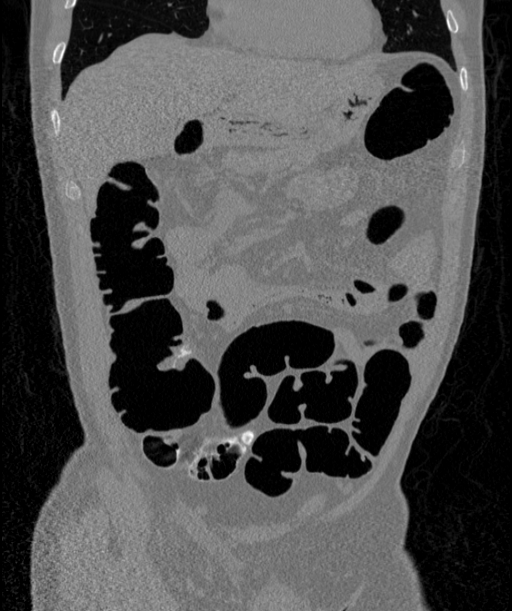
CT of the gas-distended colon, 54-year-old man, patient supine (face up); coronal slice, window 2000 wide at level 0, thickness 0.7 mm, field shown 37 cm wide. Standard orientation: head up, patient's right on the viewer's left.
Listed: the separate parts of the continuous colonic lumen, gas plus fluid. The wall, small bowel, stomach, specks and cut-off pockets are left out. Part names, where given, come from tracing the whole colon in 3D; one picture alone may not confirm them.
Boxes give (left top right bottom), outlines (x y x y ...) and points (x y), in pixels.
8 separate pieces of colon lumen.
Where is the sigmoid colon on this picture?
Near the midline, outline (292 321 330 332 332 352 321 364 308 367 291 366 290 356 285 354 285 366 272 374 263 374 250 364 249 371 242 376 246 380 257 377 264 383 264 404 248 421 230 424 221 400 219 376 225 352 252 327), 3.0 cm wide, no fluid; on the patient's left, outline (315 426 327 427 330 434 333 428 344 432 348 441 344 454 347 456 352 446 362 462 366 457 370 462 369 468 358 476 309 471 307 451 298 439 299 468 279 472 291 480 285 491 270 495 247 481 247 462 251 457 260 463 263 460 252 449 260 435 273 430 305 431), 2.7 cm wide, gas only; on the patient's left, outline (345 361 353 364 357 382 353 395 346 398 350 413 344 419 334 422 311 419 305 416 305 402 296 406 300 416 297 422 275 422 271 419 269 407 285 377 294 378 291 385 294 392 303 386 301 375 306 372 324 373 324 382 329 384 333 379 331 372 346 370 348 365 343 363), 2.8 cm wide, gas only; sigmoid colon near the descending colon, on the patient's left, outline (384 349 405 359 410 379 390 430 377 453 373 454 355 439 352 433 360 434 361 431 352 423 361 421 355 413 368 385 364 376 366 364), 3.1 cm wide, gas only.
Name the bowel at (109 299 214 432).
Cecum near the ascending colon, 4.1 cm wide, gas only.
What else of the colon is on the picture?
Ascending colon near the hepatic flexure, on the patient's right, outline (126 162 144 169 157 194 155 200 146 200 157 211 155 227 139 220 132 232 147 234 135 238 130 246 141 249 152 238 159 239 163 253 155 257 166 258 164 264 171 269 173 278 167 293 128 298 118 310 111 311 114 306 105 303 104 295 111 294 113 289 100 288 98 274 107 272 97 269 95 257 102 254 93 249 101 244 92 239 91 220 97 216 98 193 105 183 120 190 133 187 109 175 113 167), 3.6 cm wide, no fluid.
Left colic (splenic) flexure running into the transverse colon, on the patient's left, outline (422 63 439 73 449 92 453 109 447 115 448 125 409 153 391 158 373 155 365 144 369 119 393 89 414 90 404 85 402 78), 4.1 cm wide, gas only.
Descending colon, on the patient's left, (368 207 402 243), 1.8 cm wide, gas-filled, no fluid.